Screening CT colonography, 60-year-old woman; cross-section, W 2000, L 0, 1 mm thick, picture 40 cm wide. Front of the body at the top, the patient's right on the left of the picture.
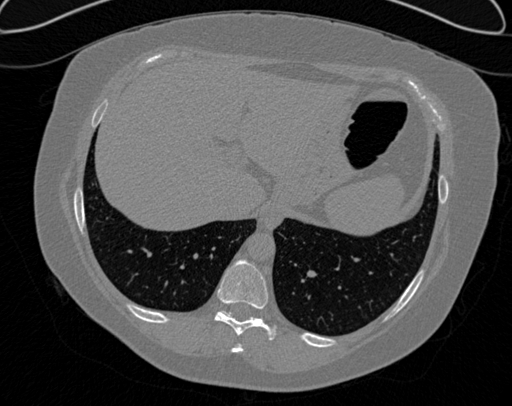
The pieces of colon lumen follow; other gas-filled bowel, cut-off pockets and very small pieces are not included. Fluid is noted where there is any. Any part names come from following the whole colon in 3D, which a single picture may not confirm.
In pixels: boxes by their left, top, right and bottom edges, outlines as x,y pairs in turn, points as (x, y).
The fluid lies against the front wall of the bowel, so the patient is prone (face down).
Level: about 20 cm above the top of the iliac crests. The open lumen of the colon shows in one place.
1. Splenic flexure, on the patient's left: outline (383,88,404,95,405,118,385,149,376,154,376,158,369,164,357,168,350,162,346,152,349,148,344,143,351,132,349,126,355,121,352,116,366,96); 3.6 cm wide; 15% of it is fluid, untagged (30 HU), up to 12 mm deep, fluid at (l=364, t=88, r=405, b=102).